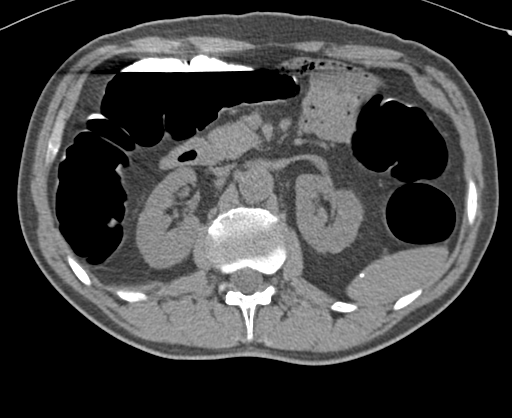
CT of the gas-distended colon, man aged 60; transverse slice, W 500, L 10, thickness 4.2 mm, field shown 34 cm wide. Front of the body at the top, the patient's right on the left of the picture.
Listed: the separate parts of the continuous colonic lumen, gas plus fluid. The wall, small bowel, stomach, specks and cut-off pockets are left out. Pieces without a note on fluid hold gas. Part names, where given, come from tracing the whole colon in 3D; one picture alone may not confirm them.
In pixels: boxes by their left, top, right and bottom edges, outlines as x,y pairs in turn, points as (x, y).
Position: prone (face down), as the fluid layers on the anterior side.
Level: about 11 cm above the top of the iliac crests. 5 separate pieces of colon lumen.
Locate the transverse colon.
On the patient's right, outline (196,57,285,76,293,82,292,92,282,97,223,104,214,118,201,128,195,125,191,134,181,137,167,128,167,113,163,111,159,116,161,136,150,145,137,142,127,128,103,112,108,85,129,66,146,59,188,63), 4.1 cm wide, about 15% fluid, tagged (830 HU), up to 12 mm deep, fluid at (l=122, t=57, r=253, b=74); on the patient's left, (l=355, t=98, r=445, b=179), 3.5 cm wide.
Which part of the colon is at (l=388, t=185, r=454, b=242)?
Descending colon, 3.7 cm wide.
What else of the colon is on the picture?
Ascending colon near the right colic (hepatic) flexure, on the patient's right, (l=57, t=133, r=125, b=262), 4.0 cm wide.
Ascending colon, on the patient's right, outline (92,120,106,121,123,133,130,140,132,146,130,148,127,148,109,137,90,128,90,121), 0.9 cm wide, gas-filled; some tagged residue lies along the wall.